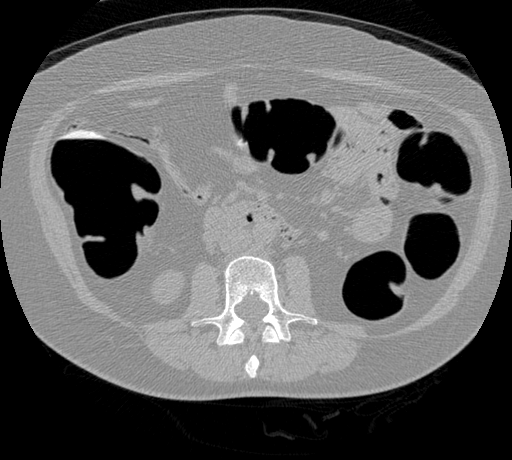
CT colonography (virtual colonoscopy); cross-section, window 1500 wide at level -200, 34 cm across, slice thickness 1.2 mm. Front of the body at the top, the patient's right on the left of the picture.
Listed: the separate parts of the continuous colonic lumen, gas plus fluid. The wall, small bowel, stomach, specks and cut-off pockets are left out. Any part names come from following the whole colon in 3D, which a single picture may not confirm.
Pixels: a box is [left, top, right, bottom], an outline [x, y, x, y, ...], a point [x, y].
Position: prone (face down), as the fluid layers on the front side.
The slice lies about 5 cm above the top of the iliac crests. The open lumen of the colon shows in 5 places.
1. Ascending colon near the cecum, on the patient's right: outline [80, 130, 99, 134, 106, 142, 149, 163, 160, 182, 156, 192, 130, 183, 134, 200, 153, 201, 157, 213, 151, 224, 144, 224, 141, 232, 135, 231, 136, 255, 131, 265, 111, 277, 102, 276, 91, 267, 83, 247, 86, 242, 104, 242, 106, 238, 78, 233, 74, 207, 65, 199, 65, 192, 52, 173, 51, 158, 59, 137]; 4.6 cm wide; under 5% fluid, contrast-tagged, about 430 HU, up to 7 mm deep, fluid at [59, 130, 104, 140].
2. Transverse colon, near the midline: [232, 99, 334, 173]; 3.8 cm wide; gas-filled, no fluid.
3. Descending colon, on the patient's left: [343, 251, 404, 319]; 3.0 cm wide; gas-filled, no fluid.
4. Transverse colon, on the patient's left: [397, 132, 470, 193]; 2.9 cm wide; gas-filled, no fluid.
5. Transverse colon, on the patient's left: [405, 214, 458, 278]; 3.4 cm wide; filled with gas.